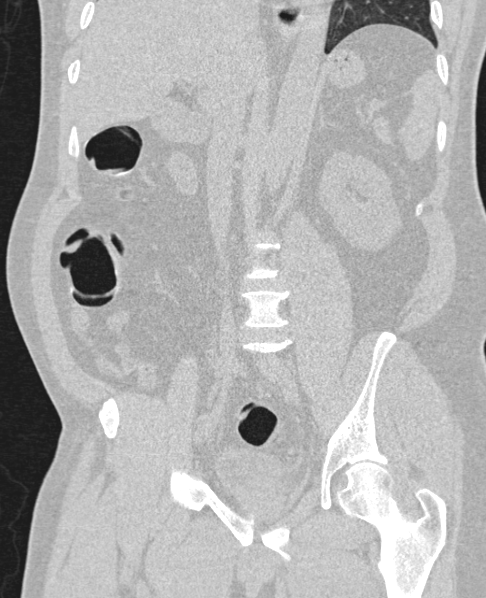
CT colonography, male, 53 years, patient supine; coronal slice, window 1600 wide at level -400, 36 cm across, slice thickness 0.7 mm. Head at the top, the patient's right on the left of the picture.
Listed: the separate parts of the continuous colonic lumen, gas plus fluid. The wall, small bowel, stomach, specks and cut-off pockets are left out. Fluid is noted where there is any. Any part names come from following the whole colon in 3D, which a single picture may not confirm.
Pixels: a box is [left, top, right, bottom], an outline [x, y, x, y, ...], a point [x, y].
The open lumen of the colon shows in 5 places.
Cecum-ascending junction, on the patient's right, at [61, 238, 115, 294]: 3.1 cm wide. Cecum-ascending junction, on the patient's right, at [67, 229, 87, 243]: 0.7 cm wide. Cecum-ascending junction, on the patient's right, at [74, 294, 111, 306]: 0.6 cm wide. Hepatic flexure, on the patient's right, at [86, 126, 140, 169]: 2.8 cm wide. Rectosigmoid region, near the midline, at [239, 407, 276, 444]: 2.1 cm wide.